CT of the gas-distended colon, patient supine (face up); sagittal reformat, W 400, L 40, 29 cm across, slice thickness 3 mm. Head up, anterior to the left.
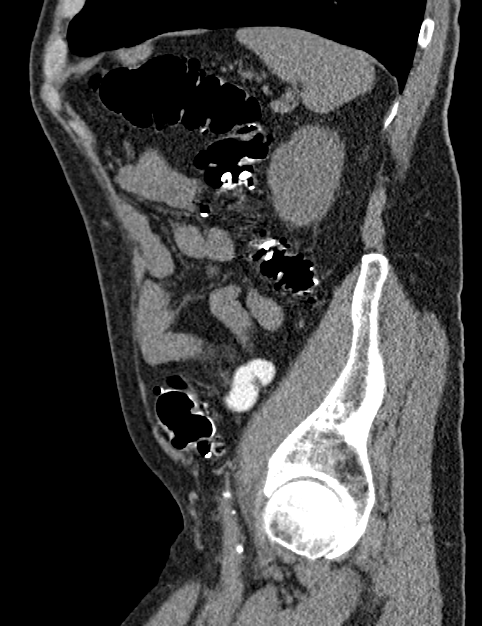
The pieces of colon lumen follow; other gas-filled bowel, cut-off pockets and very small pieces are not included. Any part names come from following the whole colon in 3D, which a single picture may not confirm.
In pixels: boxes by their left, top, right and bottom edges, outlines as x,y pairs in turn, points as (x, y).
The plane lies 9 cm left of the midline. Colon lumen: 4 pieces.
| Part | Place | Width | Content |
| --- | --- | --- | --- |
| splenic flexure | outline (157,58,177,59,184,66,186,78,191,70,190,61,195,59,194,89,207,78,216,79,219,88,226,84,238,89,243,92,244,106,250,99,256,101,257,118,235,121,230,128,216,131,212,128,213,117,207,115,202,125,189,128,183,121,187,109,180,106,173,123,159,123,151,110,149,123,137,125,122,110,106,105,101,88,107,74,119,69,128,73,138,71) | 3.1 cm | gas-filled, no fluid |
| sigmoid colon | outline (167,393,185,395,191,403,188,414,205,418,210,424,210,432,200,433,198,437,188,440,183,447,177,447,173,443,175,439,179,438,175,428,161,419,158,410,158,401,161,396) | 1.8 cm | gas, with bright residue at its wall |
| descending colon near the splenic flexure | outline (257,135,259,135,259,143,265,147,263,156,260,158,259,156,241,154,234,166,237,168,250,167,251,169,242,169,234,179,230,171,223,171,219,178,221,184,213,184,208,177,209,170,222,168,223,165,216,161,208,161,202,166,198,166,196,163,197,157,201,152,208,154,210,147,214,144,225,140,231,140,235,145,248,144) | 1.4 cm | gas-filled; some tagged residue lies along the wall |
| sigmoid-descending junction | outline (280,251,280,257,282,259,292,259,299,256,302,263,307,261,310,264,307,269,310,273,310,285,303,286,302,288,301,286,297,286,296,288,292,285,288,286,289,282,286,280,279,283,286,275,282,268,276,273,263,272,262,264,269,261,275,253,279,253) | 1.4 cm | gas, with bright residue at its wall |